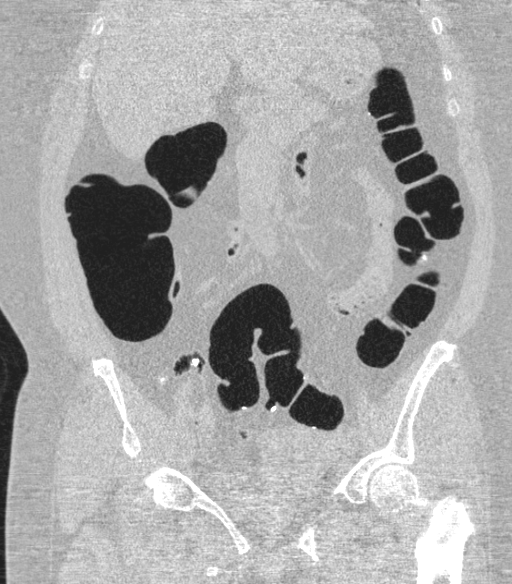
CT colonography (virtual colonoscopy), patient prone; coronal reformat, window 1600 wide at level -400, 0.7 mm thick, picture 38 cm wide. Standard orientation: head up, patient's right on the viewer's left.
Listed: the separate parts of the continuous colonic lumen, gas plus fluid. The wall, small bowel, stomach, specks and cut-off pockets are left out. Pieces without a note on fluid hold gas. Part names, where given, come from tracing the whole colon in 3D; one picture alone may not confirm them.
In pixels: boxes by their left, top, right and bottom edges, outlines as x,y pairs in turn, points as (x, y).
The open lumen of the colon shows in 12 places.
| Part | Side | Place | Width | Content |
| --- | --- | --- | --- | --- |
| cecum | on the patient's right | (l=66, t=174, r=173, b=340) | 6.0 cm | gas |
| transverse colon | on the patient's right | outline (211,122,218,124,225,133,223,150,202,189,199,191,190,184,174,194,190,199,191,203,176,205,155,174,153,176,148,171,147,153,163,136,174,137,194,126) | 3.9 cm | gas |
| sigmoid colon | near the midline | (l=209, t=284, r=302, b=409) | 3.1 cm | gas-filled; some tagged residue lies along the wall |
| sigmoid colon | on the patient's left | (l=290, t=386, r=342, b=428) | 2.5 cm | gas |
| junction of the sigmoid and descending colon | on the patient's left | (l=357, t=320, r=403, b=366) | 2.8 cm | gas |
| left colic (splenic) flexure running into the transverse colon | on the patient's left | (l=369, t=69, r=412, b=131) | 2.3 cm | gas |
| transverse colon near the left colic (splenic) flexure | on the patient's left | (l=382, t=129, r=421, b=161) | 1.9 cm | gas |
| descending colon | on the patient's left | (l=391, t=284, r=434, b=327) | 2.5 cm | gas |
| transverse colon | on the patient's left | outline (404,217,414,219,419,224,423,232,423,237,433,243,427,250,420,251,414,262,410,264,404,262,399,255,399,250,411,253,411,248,399,244,395,238,395,227) | 1.9 cm | gas |
| transverse colon | on the patient's left | outline (422,153,433,158,435,169,426,176,413,181,406,183,400,181,396,171,397,166,404,161,416,157) | 1.6 cm | gas |
| transverse colon | on the patient's left | outline (440,175,449,179,457,191,458,201,452,203,450,208,460,207,462,210,458,232,452,237,441,239,433,237,422,220,430,218,430,212,424,209,416,213,408,206,406,197,406,193,412,188,437,180) | 2.4 cm | gas |
| descending colon | on the patient's left | (l=419, t=273, r=437, b=284) | 0.7 cm | gas |